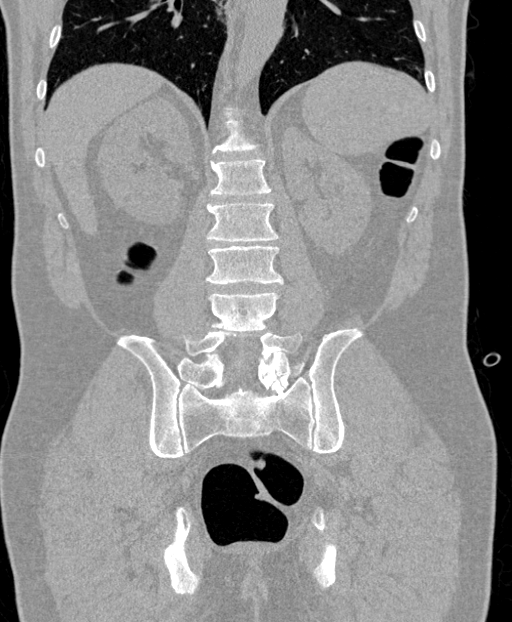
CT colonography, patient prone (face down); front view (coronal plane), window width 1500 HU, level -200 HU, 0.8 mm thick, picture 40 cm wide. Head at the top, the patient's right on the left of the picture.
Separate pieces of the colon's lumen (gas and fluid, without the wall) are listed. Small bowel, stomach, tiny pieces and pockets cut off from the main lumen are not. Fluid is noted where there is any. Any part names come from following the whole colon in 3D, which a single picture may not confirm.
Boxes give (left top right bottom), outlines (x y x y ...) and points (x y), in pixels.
6 separate pieces of colon lumen.
1. Ascending colon, on the patient's right: (119 273 131 282); 0.7 cm wide.
2. Ascending colon, on the patient's right: (128 244 154 267); 1.6 cm wide.
3. Rectum, near the midline: (202 464 287 544); 4.3 cm wide.
4. Rectum near the sigmoid colon: outline (267 454 277 456 288 462 301 475 301 492 291 504 285 504 274 498 254 470 255 468 262 470 266 466 264 458); 2.8 cm wide.
5. Descending colon, on the patient's left: (380 162 412 196); 2.1 cm wide.
6. Descending colon near the splenic flexure, on the patient's left: (386 138 422 163); 1.7 cm wide.